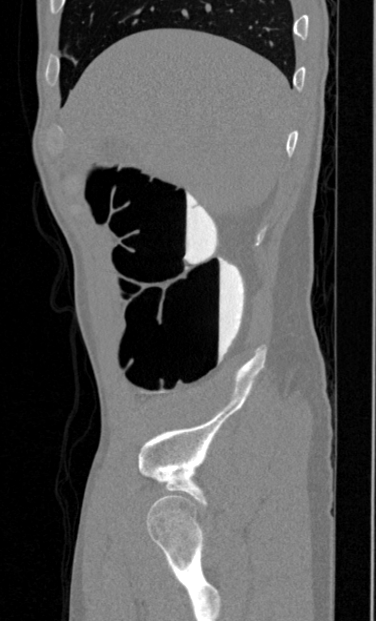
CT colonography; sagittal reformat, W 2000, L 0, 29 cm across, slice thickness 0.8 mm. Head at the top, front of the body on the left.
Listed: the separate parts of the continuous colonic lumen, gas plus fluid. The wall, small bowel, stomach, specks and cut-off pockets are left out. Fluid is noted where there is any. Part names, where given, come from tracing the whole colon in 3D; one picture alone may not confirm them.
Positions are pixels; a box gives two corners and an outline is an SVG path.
Position: supine (face up), as the fluid layers on the back side.
The plane lies 10 cm right of the midline. Colon lumen: 3 pieces.
1. Hepatic flexure running into the ascending colon: outline M114 167L116 171L137 169L147 175L150 183L157 179L174 186L176 191H187L215 225L217 245L212 254L205 260H182L181 265L187 267L162 281H138L121 273L113 262V250L119 245L134 253L136 250L122 241L138 234L140 229L117 235L109 223L114 213L131 202L113 206L117 188L114 184L109 192L106 220L98 223L85 195L92 171Z; 5.1 cm wide; fluid fills about 20%, tagged (810 HU), up to 27 mm deep, fluid at x1=182 y1=191 x2=217 y2=260.
2. Cecum near the ascending colon: x1=119 y1=258 x2=244 y2=389; 6.0 cm wide; 20% of it is fluid, tagged bright, near 810 HU, up to 22 mm deep, fluid at x1=216 y1=258 x2=244 y2=363.
3. Ascending colon: x1=120 y1=278 x2=139 y2=298; 0.8 cm wide.